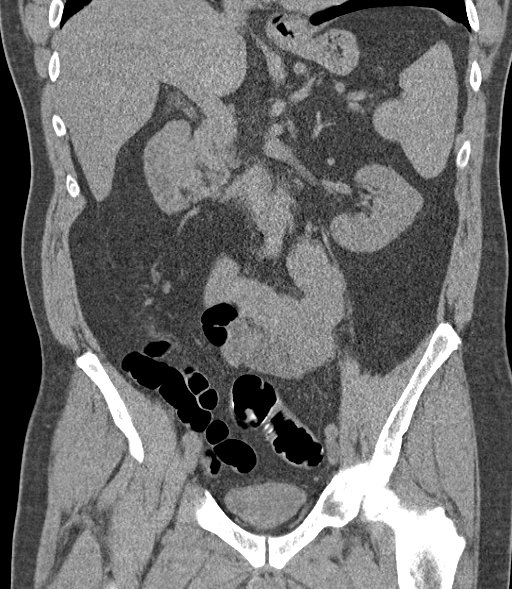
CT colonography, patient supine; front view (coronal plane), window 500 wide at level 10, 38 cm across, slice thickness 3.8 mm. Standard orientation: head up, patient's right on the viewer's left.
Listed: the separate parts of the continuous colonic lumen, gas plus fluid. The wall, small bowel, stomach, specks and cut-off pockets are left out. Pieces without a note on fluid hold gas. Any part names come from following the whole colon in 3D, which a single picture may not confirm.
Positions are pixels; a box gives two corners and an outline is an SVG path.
Colon lumen: 2 pieces.
| Part | Side | Place | Width | Content |
| --- | --- | --- | --- | --- |
| sigmoid colon | near the midline | outline M245 375L258 378L259 381L256 387L259 390L263 391L266 389V386H268L273 393L274 400L260 421L254 406H243L239 410L243 418L240 417L235 410L234 386L236 381Z | 1.9 cm | gas, with bright residue at its wall |
| sigmoid colon | on the patient's left | outline M288 421L298 430H302L310 437V445H317L321 454L316 461H310L311 459L309 457L307 458L305 455L297 463L290 459L287 456L288 454L284 451H277L274 441L279 437V427Z | 2.0 cm | a trace of fluid |